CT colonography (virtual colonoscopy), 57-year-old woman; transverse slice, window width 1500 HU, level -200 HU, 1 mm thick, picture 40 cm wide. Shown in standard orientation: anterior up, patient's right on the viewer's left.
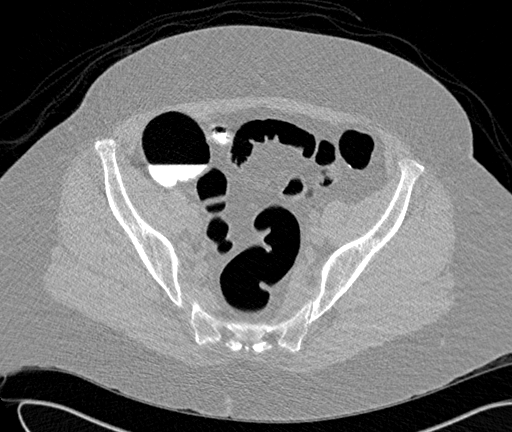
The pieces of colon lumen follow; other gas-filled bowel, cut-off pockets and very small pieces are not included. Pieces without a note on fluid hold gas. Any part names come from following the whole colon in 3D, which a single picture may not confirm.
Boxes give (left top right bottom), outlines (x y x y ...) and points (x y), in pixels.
The fluid lies against the posterior wall of the bowel, so the patient is supine (lying on the back).
Level: about 8 cm below the top of the iliac crests. 6 separate pieces of colon lumen.
1. Cecum, on the patient's right: (142 112 209 186); 4.7 cm wide; about 25% fluid, tagged bright, near 960 HU, up to 20 mm deep, fluid at (149 162 205 186).
2. Sigmoid colon, on the patient's right: (197 169 226 199); 1.9 cm wide.
3. Sigmoid colon, on the patient's right: outline (217 219 219 219 227 226 227 230 223 238 226 242 231 243 231 245 228 250 225 251 219 250 218 247 220 243 211 238 207 234 209 224 211 221); 1.4 cm wide.
4. Sigmoid colon, on the patient's right: (208 204 224 210); 0.4 cm wide.
5. Rectum near the sigmoid colon, near the midline: outline (271 207 287 210 295 218 299 230 297 253 278 280 269 284 263 280 258 282 258 287 268 293 264 305 254 309 238 308 223 294 221 274 247 249 260 247 266 253 272 251 271 245 264 240 271 227 258 229 254 225 257 216); 3.0 cm wide.
6. Sigmoid colon, on the patient's left: (339 130 373 168); 2.4 cm wide.
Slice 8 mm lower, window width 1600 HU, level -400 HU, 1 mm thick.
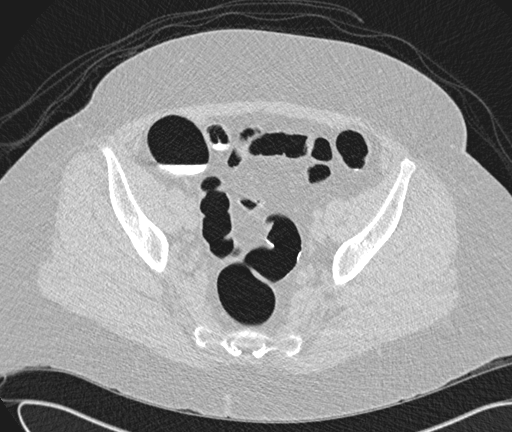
The open lumen of the colon shows in 5 places.
1. Cecum, on the patient's right: (148 115 208 174); 4.0 cm wide; fluid fills about 15%, tagged bright, near 800 HU, up to 10 mm deep, fluid at (159 162 205 174).
2. Sigmoid colon, on the patient's right: outline (213 177 219 181 213 190 224 193 228 200 226 212 229 216 230 229 223 236 223 239 231 240 232 248 223 256 216 255 211 250 209 242 203 235 203 220 206 215 200 208 208 190 204 189 202 184 207 178); 2.1 cm wide.
3. Rectum near the sigmoid colon, near the midline: (217 264 274 323); 3.5 cm wide.
4. Upper rectum or lowest sigmoid colon, near the midline: outline (273 216 287 218 292 222 300 240 300 249 294 265 276 280 267 278 245 262 247 254 251 251 259 248 272 250 275 247 268 238 274 224 273 219 268 219); 2.3 cm wide; gas-filled; some tagged residue lies along the wall.
5. Sigmoid colon, on the patient's left: (336 130 367 167); 2.1 cm wide.
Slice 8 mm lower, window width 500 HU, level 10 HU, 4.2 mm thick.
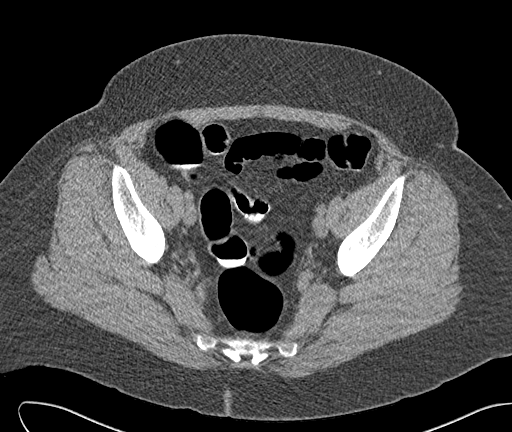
Colon lumen: 6 pieces.
1. Cecum, on the patient's right: (158 122 200 168); 2.9 cm wide; about 10% fluid, tagged (260 HU), up to 5 mm deep, fluid at (173 162 196 168).
2. Sigmoid colon, on the patient's right: (202 192 230 237); 2.1 cm wide.
3. Sigmoid colon, near the midline: (213 238 245 266); 1.9 cm wide; about 35% fluid, contrast-tagged, about 680 HU, up to 9 mm deep, fluid at (218 256 244 266).
4. Rectum near the sigmoid colon, near the midline: (219 269 281 329); 4.0 cm wide.
5. Upper rectum or lowest sigmoid colon, near the midline: outline (283 254 288 255 288 258 285 265 281 269 274 271 266 268 264 264 268 258 274 256 279 257); 1.1 cm wide.
6. Sigmoid colon, on the patient's left: (329 137 365 167); 1.4 cm wide.